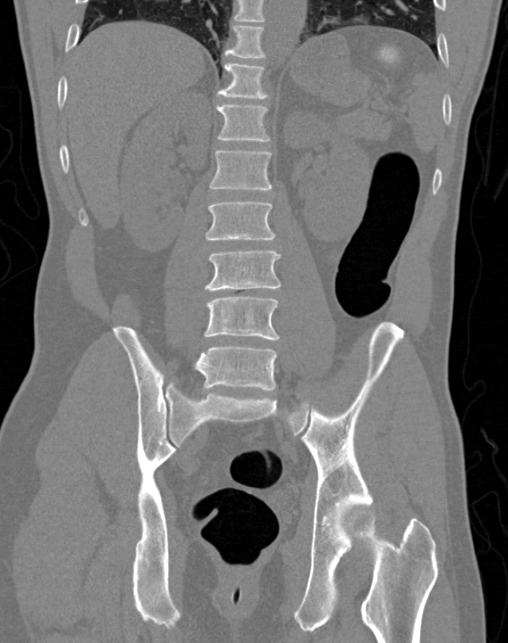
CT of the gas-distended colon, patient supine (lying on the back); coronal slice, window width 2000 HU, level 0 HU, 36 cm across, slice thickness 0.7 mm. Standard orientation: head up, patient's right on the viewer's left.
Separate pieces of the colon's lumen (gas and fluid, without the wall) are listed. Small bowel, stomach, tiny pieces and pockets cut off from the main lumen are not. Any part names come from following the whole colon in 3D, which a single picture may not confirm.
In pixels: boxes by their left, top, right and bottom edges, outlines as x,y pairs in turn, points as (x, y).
The open lumen of the colon shows in 4 places.
1. Rectum, near the midline: (l=194, t=488, r=278, b=563); 4.0 cm wide; gas-filled, no fluid.
2. Sigmoid colon, near the midline: (l=231, t=452, r=281, b=487); 2.3 cm wide; no fluid.
3. Descending colon, on the patient's left: outline (389,154,401,154,412,160,418,189,407,231,386,276,380,280,389,287,388,296,377,309,359,317,348,313,339,302,336,278,345,250,364,218,375,167,380,158); 3.3 cm wide; no fluid.
4. Splenic flexure, on the patient's left: (l=381, t=49, r=393, b=58); 0.7 cm wide; fluid-filled, almost no gas, contrast-tagged, about 290 HU.